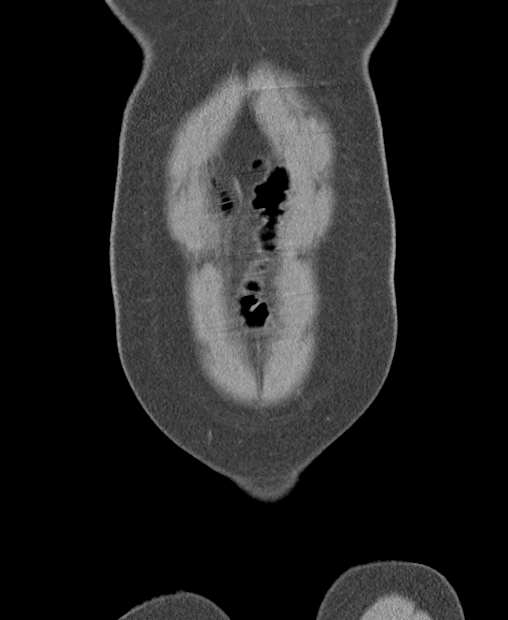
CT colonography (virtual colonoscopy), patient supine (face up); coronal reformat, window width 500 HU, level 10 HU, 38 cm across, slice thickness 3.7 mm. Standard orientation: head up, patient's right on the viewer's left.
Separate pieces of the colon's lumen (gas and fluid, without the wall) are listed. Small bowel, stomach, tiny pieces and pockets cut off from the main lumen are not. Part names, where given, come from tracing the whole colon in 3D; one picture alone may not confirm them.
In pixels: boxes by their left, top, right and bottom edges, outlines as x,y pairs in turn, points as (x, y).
The open lumen of the colon shows in one place.
| Part | Side | Place | Width | Content |
| --- | --- | --- | --- | --- |
| transverse colon | near the midline | outline (278,182,279,186,275,192,270,195,273,198,271,202,269,204,267,203,263,205,258,205,256,202,262,196,262,191,268,186,271,186,272,184,277,184) | 0.8 cm | gas only |